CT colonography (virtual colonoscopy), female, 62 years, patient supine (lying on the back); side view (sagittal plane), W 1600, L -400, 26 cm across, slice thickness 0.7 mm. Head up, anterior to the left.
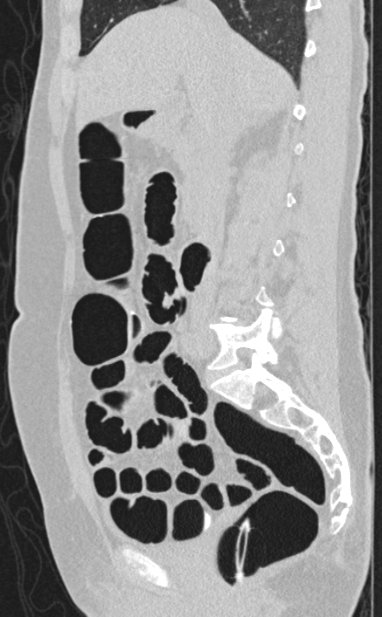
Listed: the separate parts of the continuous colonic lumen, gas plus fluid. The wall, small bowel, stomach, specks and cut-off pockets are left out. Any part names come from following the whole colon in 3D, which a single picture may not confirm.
Boxes give (left top right bottom), outlines (x y x y ...) and points (x y), in pixels.
The plane lies 2 cm right of the midline. The open lumen of the colon shows in 7 places.
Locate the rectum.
Outline (276 491 292 495 313 510 317 519 316 534 299 552 258 566 253 573 245 575 249 533 254 528 245 516 236 526 235 572 229 577 234 581 228 582 218 562 222 537 261 496), 4.1 cm wide, gas, with bright residue at its wall.
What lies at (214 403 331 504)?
Sigmoid colon near the rectum, 2.7 cm wide, almost all gas.
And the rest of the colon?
Transverse colon, (72 294 126 364), 3.7 cm wide, filled with gas.
Transverse colon, (80 123 122 212), 2.8 cm wide, no fluid.
Transverse colon, (83 214 131 279), 3.2 cm wide, gas only.
Sigmoid colon, (111 496 166 542), 2.7 cm wide, gas-filled, no fluid.
Sigmoid colon, (173 500 209 539), 2.2 cm wide, 10% of it is fluid, tagged (460 HU), up to 5 mm deep, fluid at (202 508 209 528).